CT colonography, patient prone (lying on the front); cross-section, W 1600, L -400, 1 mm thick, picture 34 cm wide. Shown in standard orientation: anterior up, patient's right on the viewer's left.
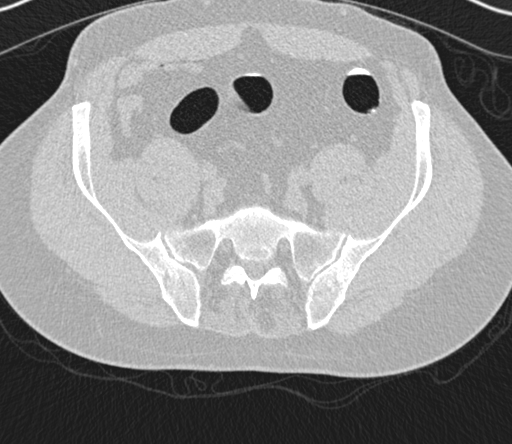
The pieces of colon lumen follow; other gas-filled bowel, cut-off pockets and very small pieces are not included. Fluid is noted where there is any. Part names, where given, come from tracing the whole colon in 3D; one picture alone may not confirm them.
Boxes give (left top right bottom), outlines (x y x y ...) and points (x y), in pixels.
The slice lies about 6 cm below the top of the iliac crests. Colon lumen: 3 pieces.
1. Sigmoid colon, on the patient's right: (171 88 217 132); 2.1 cm wide.
2. Sigmoid colon, near the midline: (234 77 271 112); 2.0 cm wide; gas-filled; some tagged residue lies along the wall.
3. Sigmoid colon, on the patient's left: (343 68 378 112); 2.3 cm wide; fluid fills about 10%, tagged (930 HU), up to 6 mm deep, fluid at (349 68 369 76).